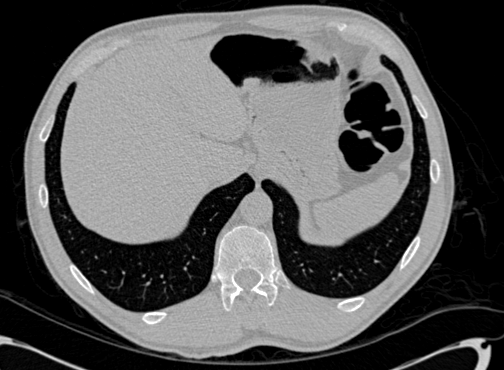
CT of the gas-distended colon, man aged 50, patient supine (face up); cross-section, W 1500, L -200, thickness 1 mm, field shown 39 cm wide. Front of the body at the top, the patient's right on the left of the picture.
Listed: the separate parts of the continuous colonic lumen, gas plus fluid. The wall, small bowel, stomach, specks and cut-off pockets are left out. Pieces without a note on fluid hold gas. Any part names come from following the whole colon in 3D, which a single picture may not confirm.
Positions are pixels; a box gives two corners and an outline is an SVG path.
Level: about 15 cm above the top of the iliac crests. Colon lumen: 2 pieces.
1. Splenic flexure, on the patient's left: outline M345 131L355 133L358 139H370L373 146L382 152L375 162L367 165L369 168L365 170H356L346 161L339 146L340 136Z; 2.3 cm wide.
2. Splenic flexure, on the patient's left: outline M371 83L379 84L389 99L384 104V111L394 110L399 117L398 124L383 125L380 128L381 131L396 128L402 130L401 143L393 151L376 140L370 130L353 128L352 126L362 122L360 119L349 122L345 117L344 109L351 99V94Z; 2.6 cm wide.